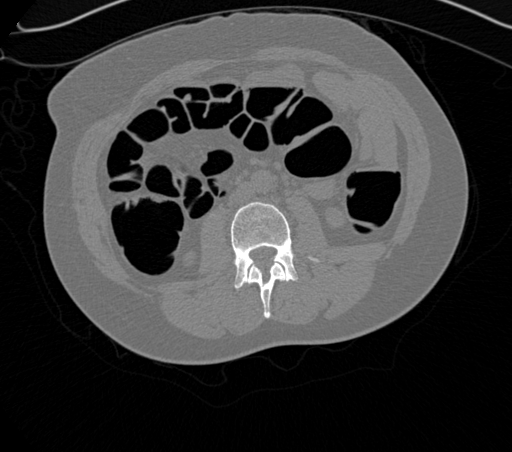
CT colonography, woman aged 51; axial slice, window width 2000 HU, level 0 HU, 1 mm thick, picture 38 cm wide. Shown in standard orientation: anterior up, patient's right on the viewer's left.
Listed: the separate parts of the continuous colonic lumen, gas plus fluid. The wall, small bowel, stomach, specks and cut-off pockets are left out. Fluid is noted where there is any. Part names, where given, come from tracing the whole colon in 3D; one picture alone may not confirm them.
Positions are pixels; a box gives two corners and an outline is an SVG path.
The fluid lies against the anterior wall of the bowel, so the patient is prone.
The slice lies about 5 cm above the iliac crests. The open lumen of the colon shows in 5 places.
Ascending colon, on the patient's right, at x1=112 y1=199 x2=182 y2=274: 4.2 cm wide. Transverse colon, near the midline, at x1=247 y1=71 x2=293 y2=119: 2.6 cm wide, about 40% fluid, untagged (30 HU), up to 14 mm deep, fluid at x1=249 y1=71 x2=289 y2=89. Transverse colon, on the patient's left, at outline M301 89V95L286 110L285 117L287 119L306 97L321 102L330 111L331 118L304 133L294 135L288 143H276L273 138L272 126Z: 2.1 cm wide. Transverse colon, on the patient's left, at x1=285 y1=127 x2=350 y2=176: 3.1 cm wide. Descending colon, on the patient's left, at x1=347 y1=166 x2=399 y2=225: 3.2 cm wide, 5% of it is fluid, untagged (50 HU), up to 4 mm deep, fluid at x1=359 y1=166 x2=388 y2=171.